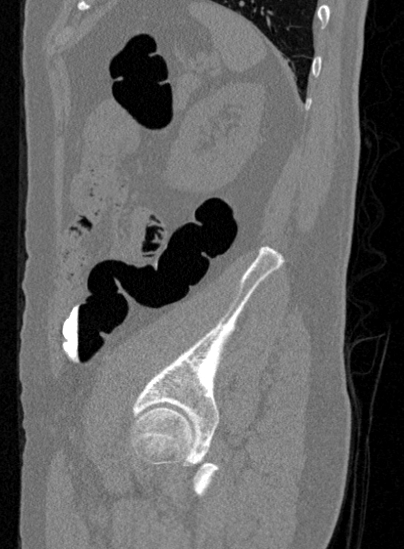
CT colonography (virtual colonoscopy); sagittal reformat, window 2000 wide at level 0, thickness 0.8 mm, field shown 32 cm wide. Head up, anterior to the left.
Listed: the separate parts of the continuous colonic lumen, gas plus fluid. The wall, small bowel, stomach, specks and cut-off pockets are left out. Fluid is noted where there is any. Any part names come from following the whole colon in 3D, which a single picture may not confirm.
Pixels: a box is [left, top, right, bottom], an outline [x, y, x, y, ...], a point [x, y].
The fluid lies against the anterior wall of the bowel, so the patient is prone (lying on the front).
The plane lies 8 cm left of the midline. Colon lumen: 2 pieces.
1. Stretch from the sigmoid colon to the descending colon: outline [213, 198, 227, 205, 236, 225, 228, 248, 213, 257, 201, 251, 208, 261, 203, 276, 189, 284, 182, 297, 157, 307, 137, 301, 113, 276, 116, 293, 126, 301, 123, 320, 108, 333, 98, 332, 103, 342, 87, 360, 70, 359, 63, 349, 66, 339, 62, 329, 72, 309, 85, 304, 92, 295, 88, 288, 92, 269, 113, 260, 136, 268, 150, 265, 156, 271, 175, 231, 188, 223, 201, 226, 196, 210]; 3.3 cm wide; 10% of it is fluid, tagged bright, near 1770 HU, up to 15 mm deep, fluid at [62, 305, 80, 361].
2. Descending colon running into the splenic flexure: [110, 35, 171, 128]; 3.3 cm wide.